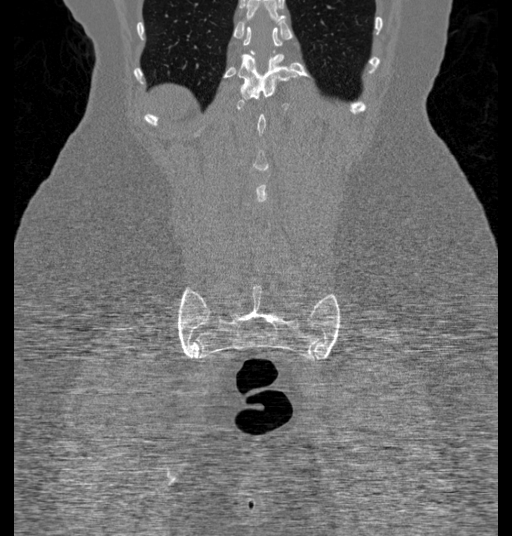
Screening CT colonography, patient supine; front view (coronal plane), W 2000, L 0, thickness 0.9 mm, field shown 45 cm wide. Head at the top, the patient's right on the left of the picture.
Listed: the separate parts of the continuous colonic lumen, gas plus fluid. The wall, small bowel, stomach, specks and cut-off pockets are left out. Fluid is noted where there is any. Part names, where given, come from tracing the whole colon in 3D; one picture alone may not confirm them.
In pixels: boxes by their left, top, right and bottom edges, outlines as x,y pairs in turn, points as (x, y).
Colon lumen: 2 pieces.
1. Rectum near the sigmoid colon, near the midline: outline (267,390,282,392,285,396,292,410,288,415,290,416,288,420,261,433,251,433,239,428,236,417,241,411,262,411,265,409,261,402,247,402,247,399); 2.2 cm wide.
2. Upper rectum or lowest sigmoid colon, near the midline: (l=237, t=359, r=277, b=392); 2.4 cm wide.